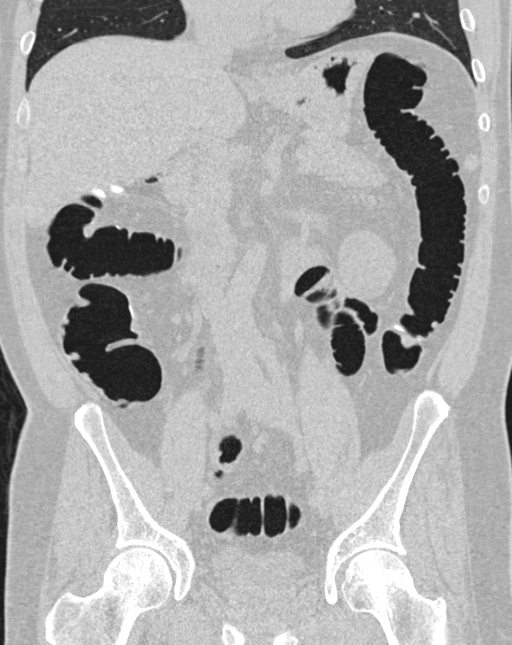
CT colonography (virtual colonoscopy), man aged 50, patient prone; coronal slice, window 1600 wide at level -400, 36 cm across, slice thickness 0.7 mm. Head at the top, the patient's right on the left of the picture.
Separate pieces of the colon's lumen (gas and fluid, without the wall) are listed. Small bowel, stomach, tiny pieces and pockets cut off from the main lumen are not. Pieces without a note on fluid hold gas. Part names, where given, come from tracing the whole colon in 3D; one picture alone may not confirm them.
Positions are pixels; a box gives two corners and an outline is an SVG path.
8 separate pieces of colon lumen.
Transverse colon, on the patient's right, at outline M70 205L85 207L93 213L81 226L85 239L110 226L125 229L129 240L134 232L151 233L156 241H171V265L142 275H112L105 271L98 276L90 273L87 278L74 276L73 265L66 270L65 257L58 266L54 265L48 250L49 231L60 210Z: 3.0 cm wide. Cecum, on the patient's right, at outline M90 284L112 287L126 298L129 330L136 337L116 339L104 351L132 345L149 351L160 369L159 388L152 397H108L87 372H80L74 365L80 354L65 351V325L70 322V309L91 303L80 294L82 287Z: 3.7 cm wide. Transverse colon near the right colic (hepatic) flexure, on the patient's right, at x1=84 y1=197 x2=100 y2=206: 0.5 cm wide. Sigmoid colon, near the midline, at x1=210 y1=498 x2=261 y2=534: 1.7 cm wide. Sigmoid colon, near the midline, at x1=264 y1=497 x2=286 y2=536: 1.5 cm wide. Sigmoid colon, on the patient's left, at x1=289 y1=506 x2=299 y2=526: 0.7 cm wide. Descending colon running into the left colic (splenic) flexure, on the patient's left, at outline M381 54L424 72L425 81L411 86L421 91L417 104L399 112L432 129L428 138L442 141L439 150L455 161L451 175L463 187L464 228L458 240L463 254L456 263L459 274L452 275L457 284L448 291L442 321L433 320L426 335L412 334L401 322L404 315H415L410 284L415 270L426 268L419 261L423 238L414 175L381 144L364 111L368 72Z: 3.2 cm wide. Descending colon, on the patient's left, at outline M387 331L395 333L399 337V343L406 350L413 346H418L420 348L417 360L413 366L409 368H394L392 373L387 369L383 352V337Z: 1.6 cm wide.